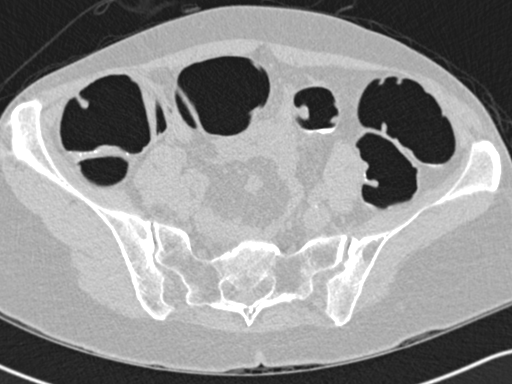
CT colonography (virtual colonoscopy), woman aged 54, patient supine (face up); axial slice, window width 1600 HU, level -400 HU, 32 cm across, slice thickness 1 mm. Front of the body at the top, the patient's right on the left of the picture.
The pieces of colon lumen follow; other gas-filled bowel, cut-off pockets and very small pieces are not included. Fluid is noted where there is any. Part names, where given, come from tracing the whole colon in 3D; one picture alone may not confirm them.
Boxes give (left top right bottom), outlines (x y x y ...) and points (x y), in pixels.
The slice lies about 5 cm below the top of the iliac crests. Colon lumen: 8 pieces.
1. Colonic loop, on the patient's right: (61 75 149 152); 3.6 cm wide.
2. Colonic loop, on the patient's right: (80 157 126 184); 1.7 cm wide.
3. Colonic loop, on the patient's right: (157 107 165 131); 0.5 cm wide.
4. Colonic loop, on the patient's right: (176 95 194 127); 0.5 cm wide.
5. Colonic loop, near the midline: (178 57 268 134); 4.0 cm wide.
6. Colonic loop, on the patient's left: (294 88 336 133); 1.6 cm wide; 10% of it is fluid, tagged bright, near 500 HU, up to 5 mm deep, fluid at (304 126 334 133).
7. Colonic loop, on the patient's left: outline (366 134 373 134 390 142 415 169 416 188 409 198 383 207 365 200 363 186 379 186 375 178 367 177 369 163 362 158 357 146); 2.3 cm wide.
8. Colonic loop, on the patient's left: outline (392 77 397 85 404 79 417 83 434 99 441 116 448 121 454 145 445 161 422 161 397 137 387 133 384 121 379 129 360 121 359 104 366 88 375 80 379 86); 3.3 cm wide.